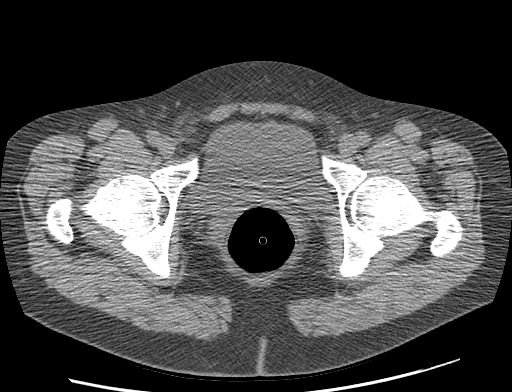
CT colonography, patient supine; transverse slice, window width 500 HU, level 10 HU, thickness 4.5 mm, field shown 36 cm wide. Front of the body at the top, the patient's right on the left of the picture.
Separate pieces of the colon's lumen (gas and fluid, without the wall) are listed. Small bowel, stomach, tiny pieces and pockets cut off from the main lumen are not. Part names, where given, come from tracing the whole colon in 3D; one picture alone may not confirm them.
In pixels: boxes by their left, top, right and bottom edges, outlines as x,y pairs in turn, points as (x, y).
Level: about 16 cm below the iliac crests. Colon lumen: one piece.
Rectum, near the midline, at (l=229, t=209, r=293, b=269): 4.1 cm wide, no fluid.